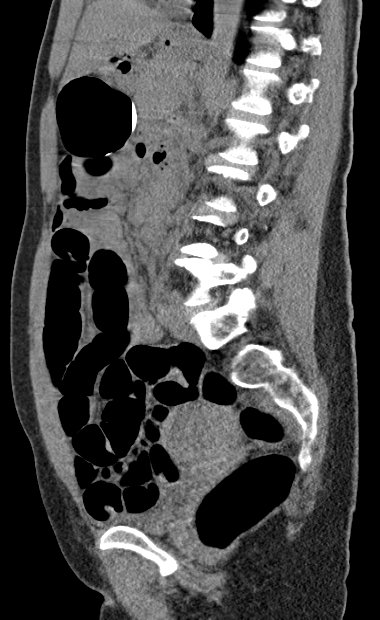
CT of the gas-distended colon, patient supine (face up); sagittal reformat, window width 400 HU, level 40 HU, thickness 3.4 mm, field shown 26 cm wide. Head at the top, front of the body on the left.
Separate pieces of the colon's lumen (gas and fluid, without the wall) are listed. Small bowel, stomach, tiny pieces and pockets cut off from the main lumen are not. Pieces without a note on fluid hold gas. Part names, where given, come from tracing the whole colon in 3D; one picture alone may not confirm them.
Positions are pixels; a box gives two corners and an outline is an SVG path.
The plane lies 2 cm left of the midline. 8 separate pieces of colon lumen.
Transverse colon at x1=58 y1=77 x2=135 y2=156: 4.7 cm wide, under 5% fluid, contrast-tagged, about 800 HU, up to 3 mm deep, fluid at x1=131 y1=108 x2=135 y2=128. Transverse colon at x1=91 y1=160 x2=106 y2=170: 0.7 cm wide. Sigmoid colon at x1=127 y1=346 x2=166 y2=379: 2.1 cm wide. Sigmoid colon at x1=156 y1=383 x2=193 y2=404: 1.4 cm wide. Sigmoid colon at outline M181 344H188L195 347L202 358V362L194 379V383L190 382L183 368L176 362L173 356L172 349H177Z: 1.6 cm wide. Rectum at outline M270 456L290 463L291 477L282 499L224 544L205 541L198 519L207 497L239 469Z: 3.4 cm wide. Sigmoid colon at x1=206 y1=376 x2=232 y2=401: 1.4 cm wide. Sigmoid colon at x1=243 y1=412 x2=278 y2=439: 1.4 cm wide.